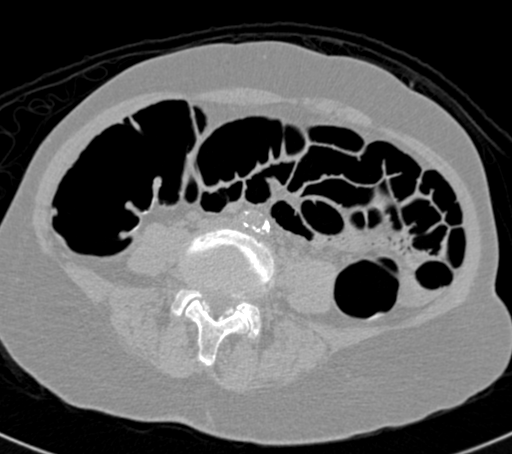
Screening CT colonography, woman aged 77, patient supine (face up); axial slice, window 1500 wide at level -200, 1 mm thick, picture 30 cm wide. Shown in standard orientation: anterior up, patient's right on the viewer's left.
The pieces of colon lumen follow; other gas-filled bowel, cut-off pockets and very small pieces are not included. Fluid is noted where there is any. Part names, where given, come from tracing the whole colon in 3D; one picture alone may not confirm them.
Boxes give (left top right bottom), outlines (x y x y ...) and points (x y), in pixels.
Level: about 1 cm above the top of the iliac crests. Colon lumen: 6 pieces.
1. Stretch from the ascending colon to the cecum, on the patient's right: outline (172 100 186 103 194 137 184 155 177 199 161 202 163 179 156 175 146 208 140 209 130 199 123 204 138 221 130 229 118 232 119 240 130 239 122 249 104 255 72 249 53 226 53 218 58 215 53 200 64 176 106 129 123 125 127 118 141 133 133 115); 4.2 cm wide.
2. Transverse colon, near the midline: (185 182 196 201); 0.7 cm wide.
3. Cecum, near the midline: (194 107 204 131); 0.5 cm wide.
4. Transverse colon, near the midline: (197 117 282 184); 2.9 cm wide.
5. Transverse colon, on the patient's left: (284 126 303 153); 1.0 cm wide.
6. Descending colon, on the patient's left: (335 261 397 317); 3.1 cm wide.